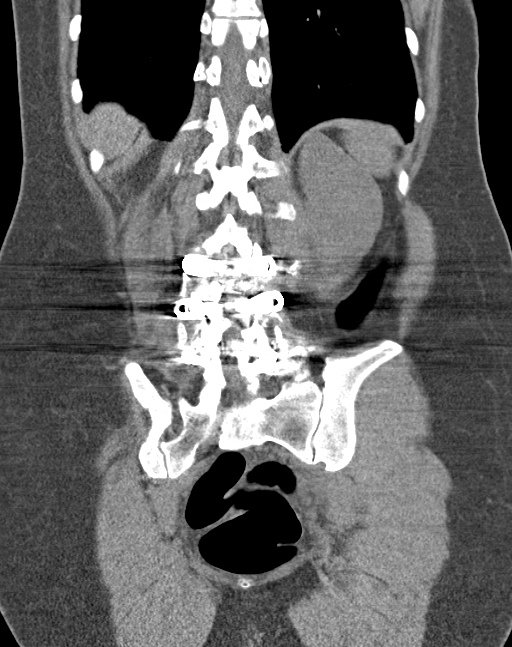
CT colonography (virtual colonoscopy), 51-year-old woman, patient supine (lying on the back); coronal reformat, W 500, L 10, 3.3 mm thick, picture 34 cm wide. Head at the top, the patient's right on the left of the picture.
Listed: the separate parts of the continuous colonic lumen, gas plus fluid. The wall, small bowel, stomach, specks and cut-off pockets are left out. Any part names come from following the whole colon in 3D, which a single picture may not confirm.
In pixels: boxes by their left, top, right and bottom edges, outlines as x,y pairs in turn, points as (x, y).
4 separate pieces of colon lumen.
Colonic loop at outline (230,454,241,456,243,467,234,483,223,492,220,498,228,505,209,523,196,527,191,525,187,518,187,510,196,484,216,462): 2.2 cm wide, gas only. Colonic loop, near the midline, at outline (256,494,279,497,294,514,300,530,298,537,278,539,274,543,276,550,292,549,292,553,275,566,257,572,235,572,207,560,200,547,203,538,250,512,251,507,239,504,243,498): 3.7 cm wide, gas-filled, no fluid. Colonic loop, near the midline, at outline (269,464,277,464,281,468,285,468,290,473,291,484,288,487,285,487,283,484,279,482,270,482,255,476,254,473,256,472,255,471,257,468): 1.3 cm wide, filled with gas. Colonic loop, on the patient's left, at outline (358,295,366,295,364,296,366,298,367,297,365,305,360,307,359,311,352,316,352,320,344,320,346,319,342,318,342,314,345,313,347,309,344,309,343,307,346,303,348,303): 0.9 cm wide, filled with gas.